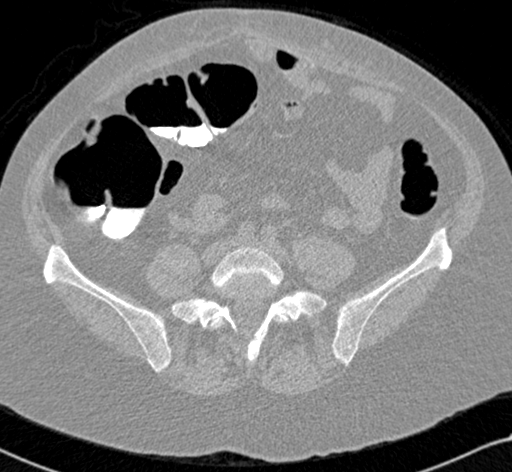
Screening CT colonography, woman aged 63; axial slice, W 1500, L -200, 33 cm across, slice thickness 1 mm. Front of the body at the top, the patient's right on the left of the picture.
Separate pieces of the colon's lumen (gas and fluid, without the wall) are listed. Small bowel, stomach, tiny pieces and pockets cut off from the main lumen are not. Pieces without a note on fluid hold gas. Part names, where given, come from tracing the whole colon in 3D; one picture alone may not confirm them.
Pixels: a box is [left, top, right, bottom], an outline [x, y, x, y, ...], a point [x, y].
Patient supine (lying on the back): fluid settles along the posterior wall.
Level: about 2 cm below the iliac crests. The open lumen of the colon shows in 3 places.
Cecum near the ascending colon, on the patient's right, at outline [114, 115, 135, 123, 161, 162, 152, 197, 133, 229, 119, 239, 110, 237, 110, 189, 107, 187, 102, 193, 103, 213, 91, 219, 73, 201, 69, 185, 55, 175, 61, 157, 83, 141, 85, 148, 94, 145, 102, 122]: 4.1 cm wide, about 15% fluid, tagged bright, near 1360 HU, up to 23 mm deep, fluid at [80, 203, 104, 219] and [110, 204, 144, 239]. Transverse colon, on the patient's right, at outline [207, 64, 246, 69, 255, 80, 256, 92, 247, 109, 224, 131, 210, 138, 206, 135, 203, 145, 181, 144, 174, 137, 158, 134, 128, 112, 126, 98, 136, 88, 153, 85, 157, 79, 166, 87, 167, 78, 177, 76, 183, 82, 185, 106, 209, 127, 211, 121, 188, 81, 193, 73, 203, 86, 209, 78, 209, 73, 202, 70]: 3.2 cm wide, about 15% fluid, tagged bright, near 1370 HU, up to 15 mm deep, fluid at [151, 123, 226, 145]. Junction of the sigmoid and descending colon, on the patient's left, at [401, 140, 437, 213]: 2.0 cm wide.
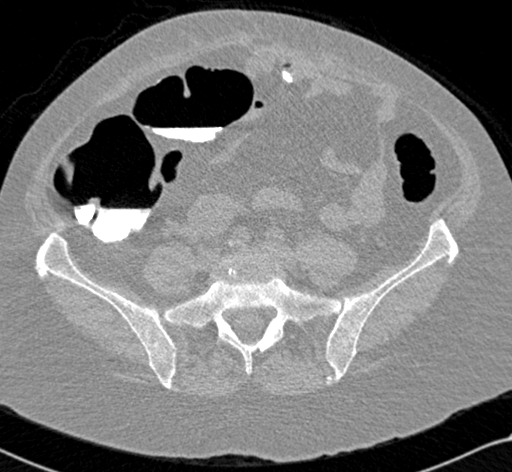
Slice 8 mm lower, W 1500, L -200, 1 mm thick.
4 separate pieces of colon lumen.
Cecum near the ascending colon, on the patient's right, at outline [120, 115, 129, 117, 150, 145, 153, 165, 147, 188, 156, 191, 158, 185, 160, 192, 140, 228, 132, 229, 119, 240, 106, 242, 102, 239, 102, 199, 90, 196, 75, 204, 59, 192, 54, 179, 60, 168, 66, 188, 70, 189, 75, 171, 70, 155, 91, 139, 99, 123]: 4.6 cm wide, fluid fills about 15%, tagged (1510 HU), up to 24 mm deep, fluid at [102, 206, 149, 242]. Ascending colon near the cecum, on the patient's right, at [81, 206, 89, 225]: 0.6 cm wide, filled with fluid, tagged (3070 HU). Transverse colon, on the patient's right, at [133, 66, 252, 141]: 3.5 cm wide, fluid fills about 10%, contrast-tagged, about 1320 HU, up to 10 mm deep, fluid at [152, 126, 221, 141]. Junction of the sigmoid and descending colon, on the patient's left, at [395, 134, 434, 201]: 1.9 cm wide.
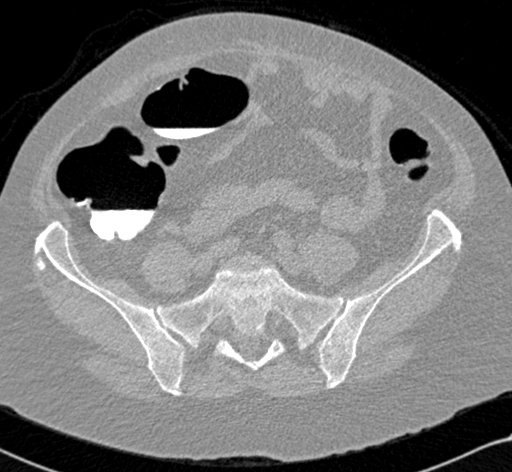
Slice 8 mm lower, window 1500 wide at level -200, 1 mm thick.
4 separate pieces of colon lumen.
Cecum near the ascending colon, on the patient's right, at outline [115, 128, 125, 129, 141, 145, 140, 154, 127, 155, 130, 160, 143, 168, 152, 162, 164, 176, 163, 189, 147, 223, 129, 239, 116, 234, 111, 239, 100, 237, 93, 229, 95, 208, 91, 205, 96, 199, 69, 197, 57, 180, 59, 165, 69, 153, 100, 143]: 4.1 cm wide, fluid fills about 20%, contrast-tagged, about 1720 HU, up to 22 mm deep, fluid at [93, 207, 153, 239]. Transverse colon, on the patient's right, at [142, 68, 248, 138]: 3.4 cm wide, fluid fills about 10%, contrast-tagged, about 1260 HU, up to 8 mm deep, fluid at [151, 126, 217, 138]. Junction of the sigmoid and descending colon, on the patient's left, at [390, 129, 426, 162]: 1.9 cm wide. Junction of the sigmoid and descending colon, on the patient's left, at [410, 166, 426, 178]: 0.6 cm wide.